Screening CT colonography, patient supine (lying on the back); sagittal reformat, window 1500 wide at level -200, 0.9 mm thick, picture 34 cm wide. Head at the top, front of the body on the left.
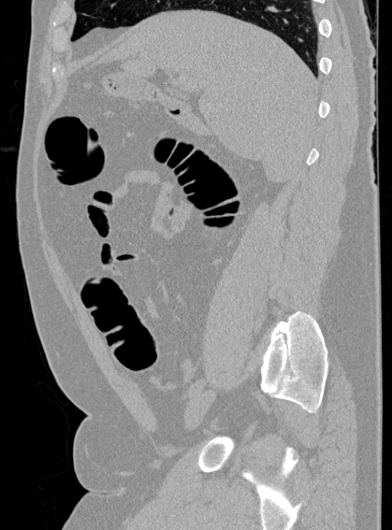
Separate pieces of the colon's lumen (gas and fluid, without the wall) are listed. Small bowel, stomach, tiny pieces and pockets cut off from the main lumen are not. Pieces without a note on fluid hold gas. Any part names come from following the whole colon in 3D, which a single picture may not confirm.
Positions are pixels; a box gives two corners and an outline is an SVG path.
The plane lies 5 cm right of the midline. 7 separate pieces of colon lumen.
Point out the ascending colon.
Right colic (hepatic) flexure running into the ascending colon, x1=155 y1=139 x2=175 y2=162, 1.3 cm wide; outline M179 143L191 145L192 149L177 164L172 167L168 164V162Z, 1.1 cm wide; outline M197 150L225 172L236 191L234 195L204 208L196 207L188 198L195 193L194 191L185 192L184 190V187L192 184L196 179L192 178L183 184L179 182L178 178L190 166L175 173V169Z, 3.0 cm wide; outline M236 201L238 202V205L234 212H224L221 214L210 215H207L205 213L212 209L219 208Z, 0.8 cm wide; x1=205 y1=217 x2=233 y2=226, 0.7 cm wide.
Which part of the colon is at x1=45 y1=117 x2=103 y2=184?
Transverse colon, 3.5 cm wide.
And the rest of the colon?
Sigmoid colon, outline M105 278L118 286L126 298V304L133 309L151 337L156 357L145 367L132 369L118 359L115 351L125 340L118 339L109 345L107 336L124 326L117 324L102 331L91 313L98 307L94 304L86 307L83 302L81 293L84 286L87 283L99 284Z, 2.8 cm wide.